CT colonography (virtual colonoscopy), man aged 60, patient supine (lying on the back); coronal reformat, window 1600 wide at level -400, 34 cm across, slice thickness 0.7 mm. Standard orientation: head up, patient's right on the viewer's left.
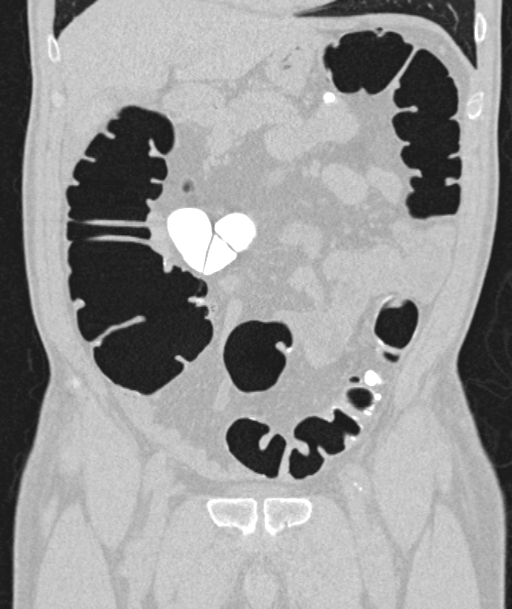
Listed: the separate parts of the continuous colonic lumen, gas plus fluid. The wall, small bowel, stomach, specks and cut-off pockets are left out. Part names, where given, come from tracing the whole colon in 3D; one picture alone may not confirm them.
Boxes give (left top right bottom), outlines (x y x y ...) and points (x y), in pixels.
The open lumen of the colon shows in 8 places.
| Part | Side | Place | Width | Content |
| --- | --- | --- | --- | --- |
| stretch from the ascending colon to the cecum | on the patient's right | outline (129 106 170 123 168 151 161 152 152 137 147 140 149 157 163 159 166 167 164 178 149 179 161 190 145 199 144 221 79 222 148 229 149 237 104 233 86 239 140 243 160 255 164 273 175 266 200 279 205 294 186 300 206 307 203 318 211 325 210 339 196 356 175 354 179 373 147 394 114 382 94 356 105 337 146 317 110 324 89 341 78 324 86 302 73 300 69 285 68 223 76 220 69 216 67 190 80 184 74 172 81 159 96 162 86 154 94 138 113 140 109 123) | 5.2 cm | no fluid |
| transverse colon | on the patient's right | (168 210 254 262) | 2.6 cm | filled with fluid, tagged (980 HU) |
| sigmoid colon | near the midline | (224 320 291 391) | 3.4 cm | filled with gas |
| sigmoid colon | near the midline | outline (238 419 249 419 266 425 267 432 263 433 257 442 260 451 266 449 276 434 284 440 285 444 275 476 267 476 253 470 231 452 227 433) | 2.0 cm | no fluid |
| sigmoid colon | on the patient's left | outline (358 386 367 387 377 393 378 398 373 402 371 414 358 419 361 429 355 438 343 435 343 449 335 453 327 452 318 444 316 450 322 461 317 470 303 477 293 476 290 471 292 451 296 450 305 457 310 453 308 443 295 436 295 428 308 418 332 422 335 418 330 412 332 405 342 404 346 400 346 390) | 1.8 cm | 25% of it is fluid, fluid at outline (358 386 367 387 368 389 377 393 378 398 373 402 373 408 370 410 371 414 358 419 357 421 361 425 361 429 355 438 349 438 348 436 343 435 345 431 346 433 356 434 359 432 358 425 355 421 338 409 334 410 334 415 331 414 330 409 332 405 342 404 346 400 345 392 349 387) |
| left colic (splenic) flexure running into the transverse colon | on the patient's left | (324 32 411 93) | 3.5 cm | gas-filled, no fluid |
| sigmoid colon near the descending colon | on the patient's left | (375 301 417 347) | 2.4 cm | filled with gas |
| descending colon running into the left colic (splenic) flexure | on the patient's left | (393 50 460 218) | 3.0 cm | gas-filled, no fluid |